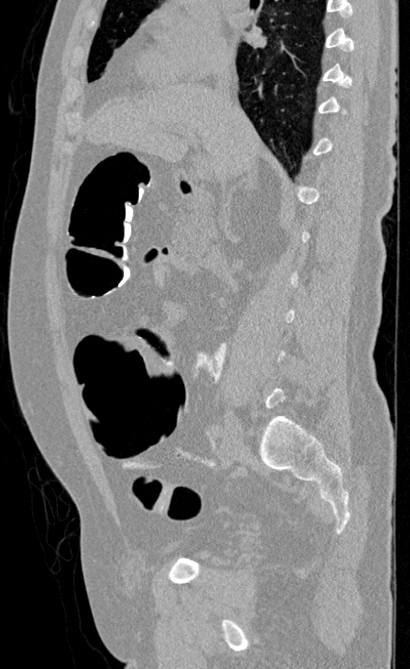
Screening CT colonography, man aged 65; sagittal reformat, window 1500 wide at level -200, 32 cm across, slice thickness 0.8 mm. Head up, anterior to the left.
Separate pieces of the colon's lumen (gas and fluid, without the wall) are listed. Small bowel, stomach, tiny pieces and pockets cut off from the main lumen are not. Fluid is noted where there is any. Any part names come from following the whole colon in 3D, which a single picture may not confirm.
Pixels: a box is [left, top, right, bottom], an outline [x, y, x, y, ...], a point [x, y].
Patient supine (face up): fluid settles along the posterior wall.
The plane lies 4 cm right of the midline. 5 separate pieces of colon lumen.
1. Transverse colon running into the right colic (hepatic) flexure: outline [120, 153, 131, 154, 146, 167, 149, 176, 146, 183, 140, 181, 136, 185, 136, 203, 123, 203, 132, 210, 127, 240, 113, 242, 126, 249, 129, 275, 120, 286, 100, 295, 81, 294, 68, 278, 66, 254, 70, 249, 116, 264, 123, 259, 102, 248, 76, 245, 69, 232, 80, 186, 99, 163]; 4.4 cm wide; fluid fills about 5%, tagged bright, near 770 HU, fluid at [122, 204, 132, 241] and [114, 244, 129, 284].
2. Cecum: outline [90, 335, 116, 342, 125, 352, 136, 350, 150, 379, 168, 379, 175, 374, 182, 381, 184, 402, 178, 406, 174, 428, 136, 454, 108, 455, 94, 436, 91, 422, 100, 421, 83, 398, 85, 383, 79, 383, 74, 367, 75, 350]; 5.6 cm wide.
3. Sigmoid colon: outline [140, 477, 143, 478, 143, 483, 145, 485, 153, 482, 154, 480, 157, 480, 161, 486, 160, 491, 150, 508, 147, 508, 133, 491, 134, 482, 136, 479]; 1.5 cm wide.
4. Ascending colon near the cecum: outline [138, 330, 145, 330, 153, 334, 163, 344, 167, 352, 167, 355, 162, 355, 156, 349, 155, 346, 152, 345, 144, 337, 137, 334]; 0.7 cm wide.
5. Sigmoid colon: [168, 487, 200, 518]; 2.2 cm wide.